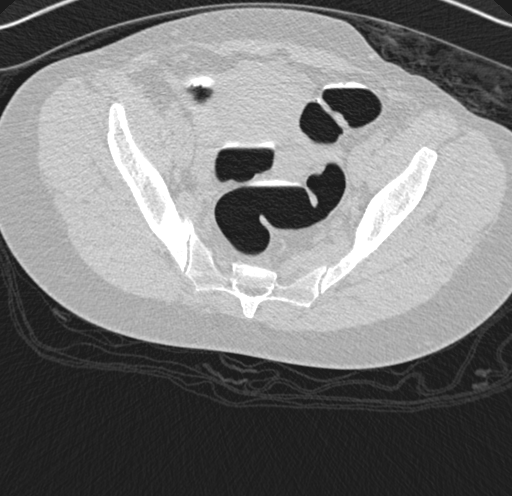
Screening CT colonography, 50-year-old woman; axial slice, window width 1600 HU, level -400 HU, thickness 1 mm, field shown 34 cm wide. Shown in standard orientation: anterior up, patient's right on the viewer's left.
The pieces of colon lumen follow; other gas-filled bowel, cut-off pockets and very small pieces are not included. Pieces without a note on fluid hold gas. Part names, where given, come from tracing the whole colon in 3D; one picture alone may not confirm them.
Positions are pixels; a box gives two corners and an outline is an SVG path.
Patient prone (face down): fluid settles along the anterior wall.
Level: about 9 cm below the iliac crests. 5 separate pieces of colon lumen.
1. Cecum, on the patient's right: x1=188 y1=76 x2=212 y2=98; 1.0 cm wide; fluid fills about 70%, tagged (520 HU), up to 9 mm deep, fluid at x1=188 y1=76 x2=212 y2=88.
2. Sigmoid colon near the rectum, near the midline: outline M329 164L342 172L344 187L337 203L323 218L296 228L278 227L260 213L258 221L267 230L268 241L262 250L252 253L238 249L219 226L215 214L219 200L229 192L251 188L258 181L297 183L316 208L318 198L307 180L312 175H321Z; 3.0 cm wide; fluid fills about 5%, tagged (440 HU), up to 5 mm deep, fluid at x1=251 y1=181 x2=298 y2=188.
3. Sigmoid colon, near the midline: x1=216 y1=143 x2=272 y2=180; 2.5 cm wide; about 20% fluid, tagged (300 HU), up to 5 mm deep, fluid at x1=220 y1=143 x2=272 y2=150.
4. Sigmoid colon, on the patient's left: outline M309 103L318 104L341 129V132L334 141L324 142L314 140L303 131L300 120L304 109Z; 1.9 cm wide.
5. Sigmoid colon, on the patient's left: x1=323 y1=83 x2=380 y2=126; 2.4 cm wide; fluid fills about 10%, contrast-tagged, about 700 HU, up to 5 mm deep, fluid at x1=326 y1=83 x2=364 y2=89.